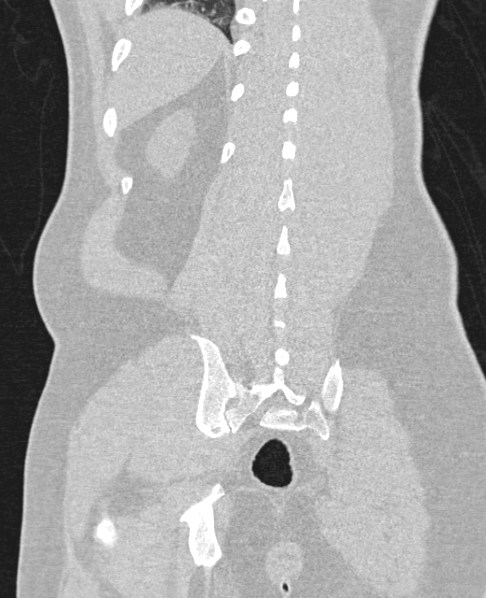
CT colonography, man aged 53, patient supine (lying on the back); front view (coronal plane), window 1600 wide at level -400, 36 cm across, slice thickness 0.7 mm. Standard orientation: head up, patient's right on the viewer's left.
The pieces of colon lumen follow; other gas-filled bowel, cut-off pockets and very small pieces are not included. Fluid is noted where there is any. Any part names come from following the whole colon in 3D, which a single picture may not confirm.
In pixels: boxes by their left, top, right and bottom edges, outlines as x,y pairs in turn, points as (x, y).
One piece of colon lumen.
Rectum at (l=253, t=440, r=291, b=486): 2.5 cm wide.